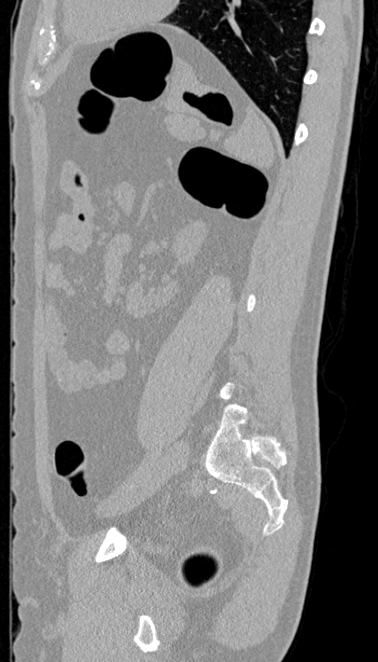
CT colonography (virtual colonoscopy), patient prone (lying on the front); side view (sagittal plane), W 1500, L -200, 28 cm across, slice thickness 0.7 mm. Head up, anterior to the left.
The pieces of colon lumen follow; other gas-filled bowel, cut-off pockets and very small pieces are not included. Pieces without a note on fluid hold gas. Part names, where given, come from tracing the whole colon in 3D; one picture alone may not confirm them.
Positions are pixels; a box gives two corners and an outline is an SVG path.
The plane lies 5 cm left of the midline. Colon lumen: 6 pieces.
1. Colonic loop: x1=56 y1=441 x2=83 y2=474; 1.9 cm wide.
2. Colonic loop: x1=70 y1=472 x2=86 y2=495; 0.9 cm wide.
3. Colonic loop: x1=78 y1=89 x2=112 y2=132; 2.1 cm wide.
4. Colonic loop: x1=91 y1=32 x2=171 y2=100; 4.2 cm wide.
5. Colonic loop: x1=179 y1=147 x2=267 y2=217; 3.8 cm wide.
6. Colonic loop: x1=184 y1=555 x2=215 y2=584; 1.9 cm wide.